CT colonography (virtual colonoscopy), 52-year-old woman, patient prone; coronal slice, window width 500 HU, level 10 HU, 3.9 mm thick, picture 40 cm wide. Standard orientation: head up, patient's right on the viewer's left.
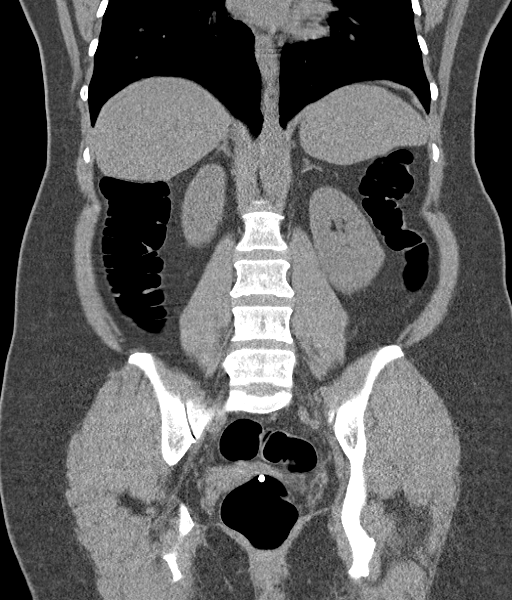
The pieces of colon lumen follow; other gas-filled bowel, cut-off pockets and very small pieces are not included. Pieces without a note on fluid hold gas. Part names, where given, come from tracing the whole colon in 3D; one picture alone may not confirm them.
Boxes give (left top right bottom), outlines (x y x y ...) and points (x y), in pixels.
Colon lumen: 6 pieces.
| Part | Side | Place | Width | Content |
| --- | --- | --- | --- | --- |
| right colic (hepatic) flexure running into the ascending colon | on the patient's right | (101 178 169 319) | 3.7 cm | gas |
| sigmoid colon | near the midline | (221 421 260 460) | 2.8 cm | gas |
| rectum | near the midline | outline (265 476 281 486 282 491 277 497 291 505 296 512 286 536 272 547 255 545 243 532 222 518 224 501 232 492 257 477 262 492) | 3.8 cm | gas, with bright residue at its wall |
| sigmoid colon | on the patient's left | outline (278 432 283 434 288 441 294 439 310 445 315 457 314 464 311 468 299 469 295 458 288 453 285 455 285 458 282 456 277 461 270 460 265 456 264 451 267 443 272 436) | 1.6 cm | gas |
| descending colon running into the splenic flexure | on the patient's left | outline (400 151 410 154 411 160 389 160 404 169 411 177 411 185 405 190 390 184 387 186 389 189 399 191 402 195 397 198 384 195 382 198 385 202 393 203 392 209 400 212 401 224 398 229 409 231 420 240 395 249 387 242 387 235 375 224 363 205 363 201 371 197 362 193 360 187 364 178 378 182 377 177 367 174 368 169 371 166 382 167 390 155) | 1.8 cm | gas |
| descending colon | on the patient's left | (406 244 426 285) | 1.4 cm | gas |